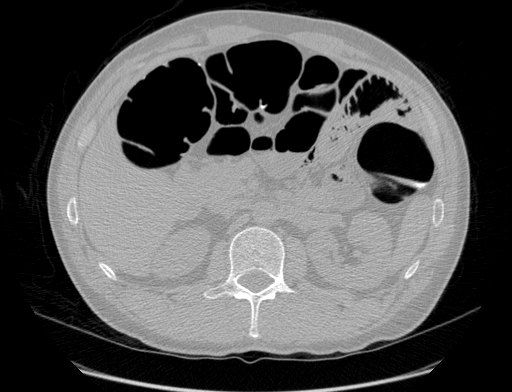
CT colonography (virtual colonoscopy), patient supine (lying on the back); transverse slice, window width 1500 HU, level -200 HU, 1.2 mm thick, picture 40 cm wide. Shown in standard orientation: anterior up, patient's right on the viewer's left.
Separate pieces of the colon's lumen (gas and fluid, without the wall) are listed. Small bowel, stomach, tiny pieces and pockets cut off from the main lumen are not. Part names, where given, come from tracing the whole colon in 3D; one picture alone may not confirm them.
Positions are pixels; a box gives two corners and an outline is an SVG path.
Height: about 10 cm above the top of the iliac crests. 5 separate pieces of colon lumen.
| Part | Side | Place | Width | Content |
| --- | --- | --- | --- | --- |
| ascending colon near the hepatic flexure | on the patient's right | x1=117 y1=58 x2=213 y2=167 | 5.4 cm | no fluid |
| transverse colon running into the hepatic flexure | across the midline | x1=206 y1=41 x2=301 y2=112 | 4.5 cm | gas-filled, no fluid |
| descending colon | on the patient's left | x1=357 y1=123 x2=433 y2=181 | 3.8 cm | gas, with bright residue at its wall |
| descending colon | on the patient's left | x1=375 y1=191 x2=400 y2=202 | 0.7 cm | gas-filled, no fluid |
| descending colon | on the patient's left | x1=398 y1=185 x2=414 y2=193 | 0.6 cm | filled with gas |